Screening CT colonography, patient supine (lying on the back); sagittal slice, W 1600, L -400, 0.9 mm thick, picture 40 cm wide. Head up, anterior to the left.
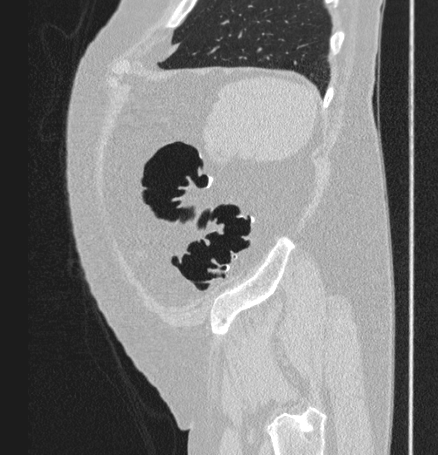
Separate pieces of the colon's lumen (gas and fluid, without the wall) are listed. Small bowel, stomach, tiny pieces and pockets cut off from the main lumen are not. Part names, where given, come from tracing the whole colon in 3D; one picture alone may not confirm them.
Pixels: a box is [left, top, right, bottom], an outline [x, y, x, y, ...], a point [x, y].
The plane lies 14 cm left of the midline. 2 separate pieces of colon lumen.
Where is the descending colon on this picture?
Outline [176, 142, 196, 150, 202, 163, 197, 166, 197, 176, 205, 175, 207, 178, 205, 186, 197, 186, 187, 174, 184, 177, 187, 185, 176, 187, 184, 192, 172, 197, 170, 201, 179, 201, 175, 207, 178, 209, 190, 210, 192, 213, 185, 220, 179, 215, 175, 220, 158, 217, 143, 196, 148, 188, 142, 183, 147, 162, 161, 148], 3.5 cm wide, gas-filled; some tagged residue lies along the wall.
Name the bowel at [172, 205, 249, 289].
Sigmoid colon near the descending colon, 2.4 cm wide, filled with gas.